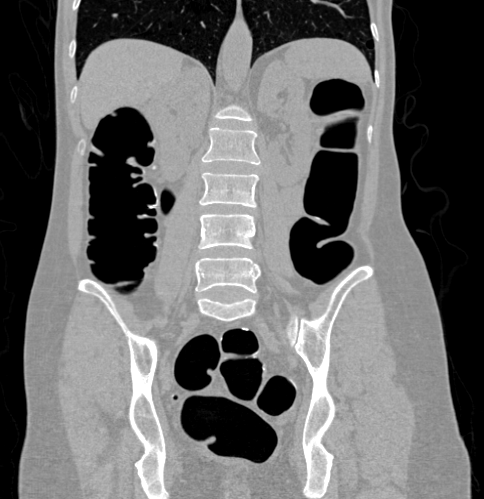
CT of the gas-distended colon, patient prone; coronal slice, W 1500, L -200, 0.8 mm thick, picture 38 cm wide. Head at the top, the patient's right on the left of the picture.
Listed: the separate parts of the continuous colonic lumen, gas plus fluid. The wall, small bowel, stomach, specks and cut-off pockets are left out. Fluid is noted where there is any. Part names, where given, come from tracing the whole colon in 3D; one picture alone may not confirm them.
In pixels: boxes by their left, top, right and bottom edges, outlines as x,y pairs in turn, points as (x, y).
The open lumen of the colon shows in 9 places.
Stretch from the hepatic flexure to the cecum-ascending junction, on the patient's right, at (l=87, t=108, r=156, b=291): 4.2 cm wide, gas, with bright residue at its wall. Sigmoid colon, on the patient's right, at (l=175, t=335, r=219, b=389): 2.6 cm wide. Rectum, across the midline, at (l=181, t=397, r=276, b=462): 3.7 cm wide. Sigmoid colon, near the midline, at (l=220, t=359, r=261, b=400): 2.7 cm wide. Sigmoid colon, near the midline, at (l=222, t=329, r=257, b=354): 1.9 cm wide. Sigmoid colon, on the patient's left, at (l=257, t=376, r=295, b=415): 2.5 cm wide. Descending colon, on the patient's left, at (l=290, t=151, r=357, b=283): 3.9 cm wide. Left colic (splenic) flexure, on the patient's left, at (l=310, t=79, r=363, b=114): 2.5 cm wide. Descending colon near the left colic (splenic) flexure, on the patient's left, at (l=321, t=119, r=355, b=148): 1.9 cm wide.